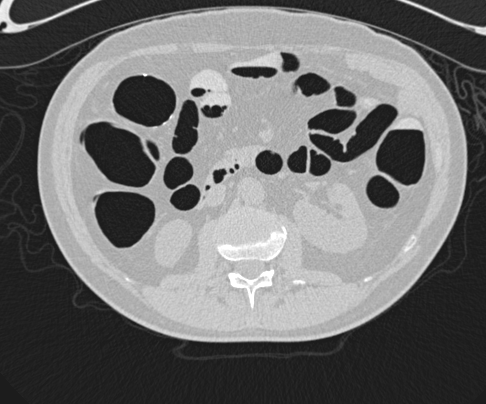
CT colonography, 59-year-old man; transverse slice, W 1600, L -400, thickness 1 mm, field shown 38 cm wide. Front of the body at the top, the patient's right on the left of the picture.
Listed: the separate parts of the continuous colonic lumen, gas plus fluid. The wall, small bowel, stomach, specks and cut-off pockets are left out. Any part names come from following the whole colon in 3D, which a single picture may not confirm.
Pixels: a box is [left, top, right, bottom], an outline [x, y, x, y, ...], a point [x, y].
The fluid lies against the anterior wall of the bowel, so the patient is prone (lying on the front).
Level: about 7 cm above the iliac crests. Colon lumen: 6 pieces.
1. Loop of colon, on the patient's right: outline [100, 122, 125, 130, 138, 138, 141, 150, 154, 166, 146, 183, 141, 186, 119, 183, 109, 179, 98, 167, 86, 149, 83, 136, 81, 140, 81, 135, 90, 125]; 3.7 cm wide; filled with gas.
2. Loop of colon, on the patient's right: [95, 192, 154, 246]; 3.9 cm wide; no fluid.
3. Loop of colon, on the patient's right: [113, 76, 175, 125]; 3.7 cm wide; filled with gas.
4. Loop of colon, on the patient's right: [148, 142, 158, 159]; 0.5 cm wide; no fluid.
5. Loop of colon, on the patient's left: [367, 176, 398, 207]; 2.0 cm wide; no fluid.
6. Loop of colon, on the patient's left: [376, 118, 424, 184]; 3.5 cm wide; fluid fills about 10%, near 140 HU, up to 11 mm deep, fluid at [393, 118, 422, 131].